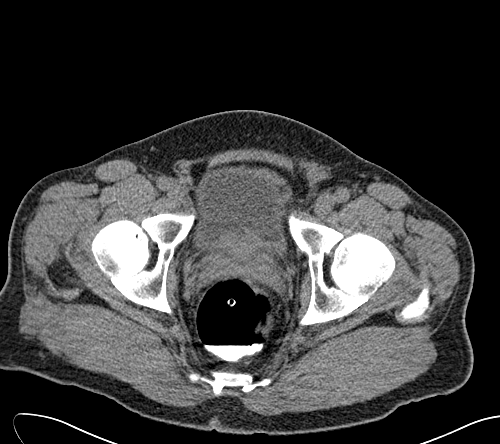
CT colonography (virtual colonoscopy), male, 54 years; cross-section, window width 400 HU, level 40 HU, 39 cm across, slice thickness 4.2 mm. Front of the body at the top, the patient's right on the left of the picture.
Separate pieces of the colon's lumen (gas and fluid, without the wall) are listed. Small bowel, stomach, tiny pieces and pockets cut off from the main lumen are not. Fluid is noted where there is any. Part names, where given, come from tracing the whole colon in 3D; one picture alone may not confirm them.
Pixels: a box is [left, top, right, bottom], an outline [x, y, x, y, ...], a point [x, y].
Patient supine (face up): fluid settles along the posterior wall.
Height: about 14 cm below the top of the iliac crests. One piece of colon lumen.
1. Rectum, near the midline: [198, 283, 263, 359]; 4.2 cm wide; 20% of it is fluid, tagged bright, near 1080 HU, up to 14 mm deep, fluid at [205, 342, 262, 359].